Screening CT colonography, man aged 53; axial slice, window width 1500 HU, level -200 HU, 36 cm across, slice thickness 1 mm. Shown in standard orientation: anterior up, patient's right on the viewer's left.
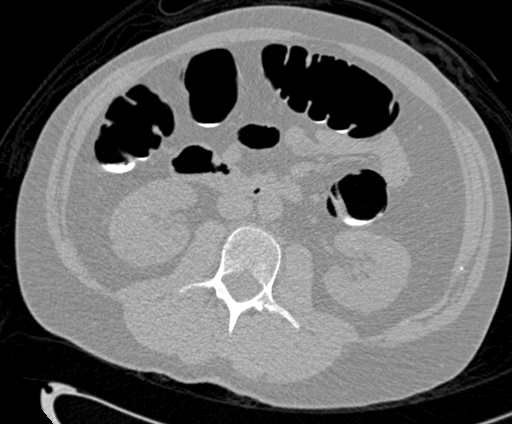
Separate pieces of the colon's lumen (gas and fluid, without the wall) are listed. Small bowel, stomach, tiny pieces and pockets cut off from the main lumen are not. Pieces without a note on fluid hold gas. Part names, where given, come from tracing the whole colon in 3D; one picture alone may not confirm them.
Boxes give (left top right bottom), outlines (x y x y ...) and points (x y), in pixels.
The fluid lies against the posterior wall of the bowel, so the patient is supine (lying on the back).
Height: about 6 cm above the iliac crests. Colon lumen: 4 pieces.
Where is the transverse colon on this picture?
Near the midline, (185 49 236 126), 3.4 cm wide; on the patient's left, outline (270 45 286 48 284 66 291 48 296 46 306 51 306 69 316 54 317 63 327 56 359 68 389 90 388 114 396 103 396 116 380 131 354 137 349 134 357 126 354 122 338 129 328 125 329 113 323 119 313 119 308 113 313 102 310 99 303 111 293 109 288 103 290 96 282 97 282 89 276 88 265 73 262 53), 3.9 cm wide, gas, with bright residue at its wall.
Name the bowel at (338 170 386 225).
Descending colon, 2.9 cm wide, about 10% fluid, tagged (790 HU), up to 8 mm deep, fluid at (346 215 373 225).
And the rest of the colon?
Ascending colon near the hepatic flexure, on the patient's right, outline (138 85 147 88 167 105 172 115 172 130 165 135 153 123 150 130 160 137 160 141 156 148 147 149 147 158 126 171 107 170 95 151 101 127 108 128 114 123 106 114 118 97 133 106 138 103 126 94), 3.2 cm wide, 10% of it is fluid, tagged bright, near 890 HU, fluid at (102 155 147 172).